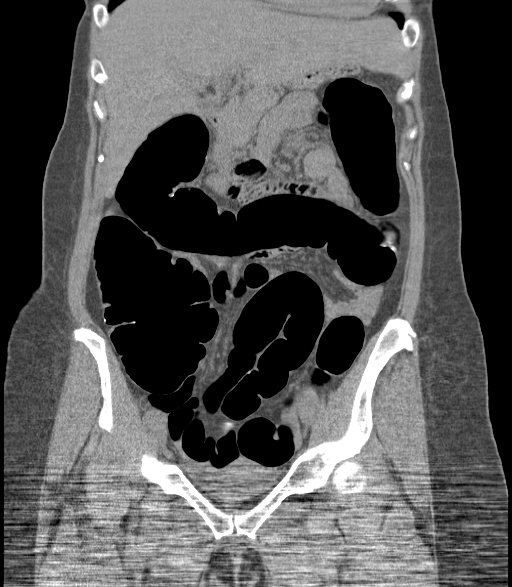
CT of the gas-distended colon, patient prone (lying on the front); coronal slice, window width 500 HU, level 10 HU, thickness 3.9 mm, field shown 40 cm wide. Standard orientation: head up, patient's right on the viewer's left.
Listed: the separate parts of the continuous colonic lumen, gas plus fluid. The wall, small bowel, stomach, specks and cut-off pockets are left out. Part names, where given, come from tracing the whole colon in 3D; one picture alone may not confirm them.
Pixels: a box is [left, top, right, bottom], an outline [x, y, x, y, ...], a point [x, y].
6 separate pieces of colon lumen.
Stretch from the ascending colon to the cecum, on the patient's right, at outline [108, 217, 128, 221, 151, 241, 155, 250, 168, 254, 172, 266, 184, 260, 190, 266, 190, 274, 199, 272, 207, 283, 208, 297, 187, 305, 207, 304, 215, 311, 217, 322, 209, 338, 196, 342, 204, 353, 193, 371, 170, 391, 156, 392, 138, 383, 127, 371, 125, 354, 119, 352, 112, 339, 117, 328, 135, 325, 137, 321, 110, 323, 105, 317, 106, 309, 112, 308, 113, 303, 104, 297, 103, 280, 97, 268, 99, 257, 95, 254, 102, 221]: 5.6 cm wide, gas-filled, no fluid. Transverse colon near the hepatic flexure, across the midline, at outline [185, 116, 197, 118, 205, 128, 206, 149, 198, 172, 191, 179, 175, 180, 166, 197, 171, 199, 180, 190, 189, 194, 198, 191, 215, 205, 217, 221, 230, 213, 235, 226, 244, 208, 272, 197, 294, 196, 329, 203, 364, 222, 377, 236, 376, 246, 391, 251, 394, 262, 389, 274, 367, 284, 349, 278, 339, 259, 329, 253, 328, 240, 319, 246, 282, 243, 232, 253, 186, 250, 160, 242, 124, 209, 117, 198, 117, 188, 149, 136]: 4.4 cm wide, filled with gas. Sigmoid colon, on the patient's left, at outline [294, 272, 316, 285, 322, 304, 321, 326, 304, 360, 287, 370, 284, 385, 267, 396, 255, 391, 257, 407, 241, 418, 233, 418, 223, 408, 228, 395, 252, 372, 261, 372, 259, 361, 272, 344, 289, 339, 285, 327, 292, 313, 286, 313, 276, 334, 256, 350, 242, 348, 236, 342, 236, 326, 258, 292]: 3.2 cm wide, gas only. Sigmoid colon, near the midline, at [239, 419, 292, 465]: 2.5 cm wide, gas only. Sigmoid-descending junction, on the patient's left, at [317, 317, 362, 373]: 3.0 cm wide, no fluid. Transverse colon, on the patient's left, at [324, 79, 397, 212]: 4.7 cm wide, gas-filled, no fluid.